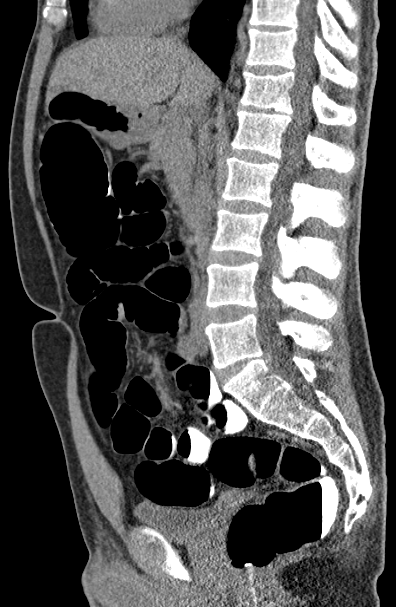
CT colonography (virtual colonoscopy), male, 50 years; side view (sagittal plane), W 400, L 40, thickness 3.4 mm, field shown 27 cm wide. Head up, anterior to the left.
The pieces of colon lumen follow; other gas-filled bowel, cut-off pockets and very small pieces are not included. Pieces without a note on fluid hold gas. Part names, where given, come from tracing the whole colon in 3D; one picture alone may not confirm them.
Boxes give (left top right bottom), outlines (x y x y ...) and points (x y), in pixels.
Position: supine (lying on the back), as the fluid layers on the back side.
The plane lies in the midline. Colon lumen: 5 pieces.
1. Transverse colon: (41 124 117 254); 4.3 cm wide.
2. Sigmoid colon: (136 461 213 504); 2.8 cm wide; a little fluid, tagged bright, near 330 HU, up to 5 mm deep, fluid at (207 481 213 495).
3. Upper rectum or lowest sigmoid colon: (209 438 278 486); 2.3 cm wide.
4. Rectum: outline (319 481 332 481 337 489 334 519 322 538 304 540 292 549 275 550 261 565 251 560 234 565 229 539 233 522 241 511 247 507 266 508 271 496 291 495); 3.4 cm wide; 15% of it is fluid, tagged bright, near 960 HU, up to 14 mm deep, fluid at (318 481 337 538).
5. Rectum near the sigmoid colon: (281 449 324 480); 1.9 cm wide; 5% of it is fluid, contrast-tagged, about 390 HU, up to 5 mm deep, fluid at (318 465 324 475).